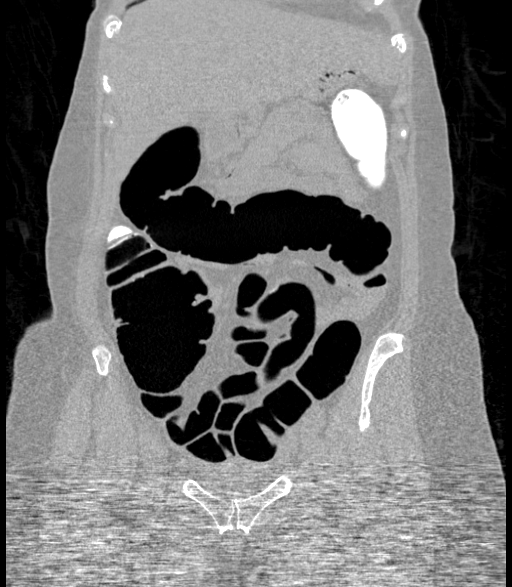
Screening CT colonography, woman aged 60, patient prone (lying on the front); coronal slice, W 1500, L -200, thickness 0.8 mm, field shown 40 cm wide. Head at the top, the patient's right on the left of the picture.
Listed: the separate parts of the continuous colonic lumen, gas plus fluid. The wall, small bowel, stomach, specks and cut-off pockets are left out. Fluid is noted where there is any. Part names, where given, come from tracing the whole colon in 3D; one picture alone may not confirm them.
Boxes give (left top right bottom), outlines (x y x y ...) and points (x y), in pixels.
Colon lumen: 8 pieces.
1. Ascending colon, on the patient's right: outline (115 225 127 227 132 234 142 238 149 247 131 256 125 263 107 268 104 263 108 255 107 253 112 248 107 238 110 230); 2.1 cm wide; 40% of it is fluid, tagged (780 HU), fluid at outline (115 225 125 226 130 230 132 234 135 234 142 238 146 242 146 249 137 253 144 248 144 240 140 237 134 237 129 241 130 242 125 241 120 247 115 247 111 249 111 245 108 242 107 238 110 230).
2. Ascending colon near the cecum, on the patient's right: outline (154 250 157 250 164 254 165 259 148 267 135 271 118 283 110 285 108 284 107 279 114 272 128 265 133 260); 1.0 cm wide.
3. Cecum near the ascending colon, on the patient's right: (112 267 213 392); 5.9 cm wide.
4. Transverse colon, across the midline: outline (182 127 192 128 197 134 198 165 187 182 174 190 169 187 159 199 181 196 186 188 197 186 213 199 212 208 218 201 224 201 229 213 234 214 238 205 261 194 288 190 308 197 335 197 357 210 361 219 370 215 385 226 390 236 386 256 371 269 357 274 343 259 330 256 331 243 319 250 283 245 276 252 257 252 231 263 202 259 159 245 147 232 147 224 138 227 124 213 121 186 149 146); 4.5 cm wide.
5. Sigmoid colon, near the midline: outline (287 381 291 381 304 392 310 401 309 405 290 424 273 414 273 419 283 428 281 433 259 420 256 422 270 446 274 447 271 457 256 460 241 455 235 443 238 423 245 414 263 407 267 395); 2.7 cm wide.
6. Sigmoid colon, on the patient's left: outline (291 283 303 285 311 295 314 312 313 333 294 361 281 367 274 376 268 377 267 365 273 349 292 338 292 326 300 316 290 308 273 319 264 320 258 310 261 303 280 286); 2.0 cm wide.
7. Sigmoid colon near the descending colon, on the patient's left: outline (339 321 353 323 360 337 359 347 342 383 318 399 302 384 297 372 313 354 319 337); 3.2 cm wide.
8. Transverse colon, on the patient's left: (331 89 386 189); 3.9 cm wide; fluid-filled, almost no gas, contrast-tagged, about 880 HU.